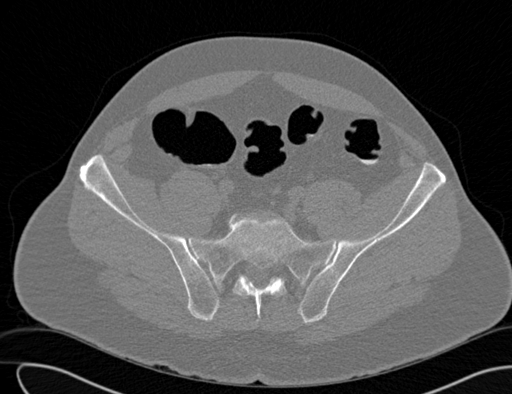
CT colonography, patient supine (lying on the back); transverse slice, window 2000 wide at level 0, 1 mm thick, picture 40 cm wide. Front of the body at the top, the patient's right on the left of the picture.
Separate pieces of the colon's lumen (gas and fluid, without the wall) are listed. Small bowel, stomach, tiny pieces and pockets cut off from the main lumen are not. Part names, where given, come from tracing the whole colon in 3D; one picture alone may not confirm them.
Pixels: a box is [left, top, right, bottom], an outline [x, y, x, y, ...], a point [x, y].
The slice lies about 6 cm below the iliac crests. 4 separate pieces of colon lumen.
1. Cecum, on the patient's right: [153, 109, 235, 163]; 3.5 cm wide; filled with gas.
2. Sigmoid colon near the rectum, near the midline: [245, 121, 285, 175]; 1.9 cm wide; gas-filled, no fluid.
3. Sigmoid colon, on the patient's left: outline [301, 106, 311, 107, 312, 109, 309, 114, 314, 119, 317, 117, 319, 112, 322, 116, 322, 120, 314, 132, 307, 132, 304, 134, 304, 141, 300, 143, 294, 143, 288, 136, 289, 119, 292, 113]; 1.8 cm wide; no fluid.
4. Sigmoid-descending junction, on the patient's left: [345, 120, 379, 164]; 1.9 cm wide; fluid fills about 10%, contrast-tagged, about 540 HU, up to 6 mm deep, fluid at [359, 157, 376, 164].